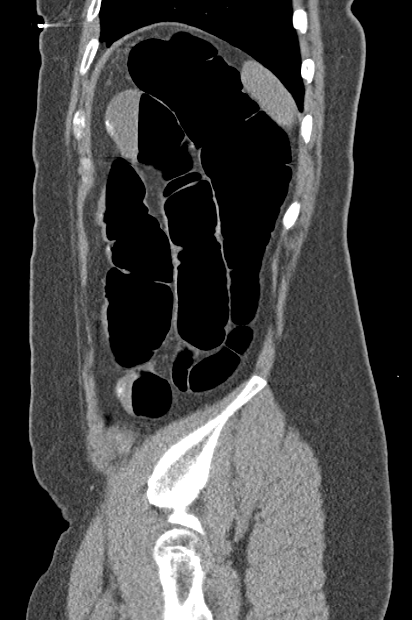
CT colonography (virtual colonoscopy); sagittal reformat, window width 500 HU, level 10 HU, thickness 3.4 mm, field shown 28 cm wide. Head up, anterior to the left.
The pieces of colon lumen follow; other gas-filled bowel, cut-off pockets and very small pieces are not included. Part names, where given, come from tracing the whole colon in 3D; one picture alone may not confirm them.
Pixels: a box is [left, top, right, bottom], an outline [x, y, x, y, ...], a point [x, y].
Position: prone (face down), as the fluid layers on the front side.
The plane lies 9 cm left of the midline. Colon lumen: 9 pieces.
Loop of colon at [99, 161, 171, 364]: 4.2 cm wide, under 5% fluid, untagged (50 HU), up to 6 mm deep, fluid at [99, 188, 107, 211]. Loop of colon at outline [181, 34, 215, 50, 203, 59, 205, 63, 219, 57, 238, 73, 239, 91, 257, 106, 243, 121, 263, 113, 282, 131, 288, 144, 289, 158, 283, 165, 289, 169, 289, 177, 261, 250, 255, 306, 251, 317, 243, 322, 236, 321, 233, 314, 232, 272, 238, 269, 230, 267, 225, 254, 220, 205, 202, 161, 205, 144, 198, 146, 176, 111, 155, 94, 150, 98, 174, 117, 175, 126, 182, 133, 177, 146, 164, 157, 168, 158, 164, 163, 123, 154, 105, 127, 110, 99, 126, 87, 139, 86, 129, 69, 132, 50, 146, 41, 170, 42]: 5.3 cm wide, about 10% fluid, untagged (50 HU), up to 34 mm deep, fluid at [105, 87, 153, 155]. Loop of colon at [114, 373, 169, 414]: 2.6 cm wide, 25% of it is fluid, not tagged, about 70 HU, up to 15 mm deep, fluid at [114, 380, 135, 411]. Loop of colon at [165, 173, 198, 194]: 0.5 cm wide, no fluid. Loop of colon at [165, 181, 227, 348]: 3.2 cm wide, gas-filled, no fluid. Loop of colon at [166, 165, 188, 177]: 0.4 cm wide, no fluid. Loop of colon at outline [183, 357, 187, 357, 190, 359, 188, 365, 184, 369, 185, 389, 181, 389, 180, 386, 175, 383, 174, 379, 175, 365, 181, 361]: 0.8 cm wide, filled with gas. Loop of colon at outline [226, 349, 236, 356, 233, 368, 228, 374, 221, 381, 207, 386, 206, 388, 193, 388, 190, 377, 192, 370, 206, 359, 216, 356]: 1.8 cm wide, gas-filled, no fluid. Loop of colon at [228, 327, 249, 350]: 1.2 cm wide, no fluid.